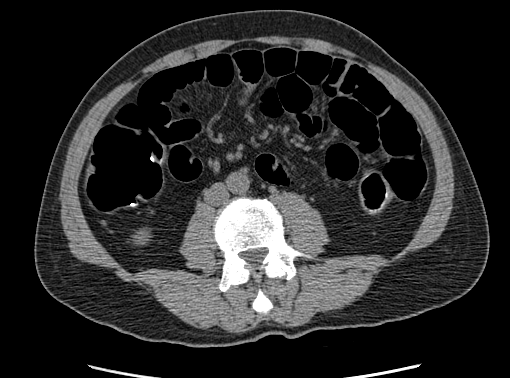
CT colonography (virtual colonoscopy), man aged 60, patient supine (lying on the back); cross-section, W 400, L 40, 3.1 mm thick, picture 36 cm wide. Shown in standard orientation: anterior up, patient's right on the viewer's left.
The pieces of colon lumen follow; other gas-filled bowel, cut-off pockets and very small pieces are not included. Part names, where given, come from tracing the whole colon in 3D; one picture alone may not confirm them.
Boxes give (left top right bottom), outlines (x y x y ...) and points (x y), in pixels.
The slice lies about 3 cm above the top of the iliac crests. Colon lumen: 3 pieces.
| Part | Side | Place | Width | Content |
| --- | --- | --- | --- | --- |
| upper cecum or lowest ascending colon | on the patient's right | (88 127 160 209) | 3.6 cm | gas-filled; some tagged residue lies along the wall |
| cecum near the ascending colon | on the patient's right | outline (129 106 135 107 144 127 134 126 122 122 119 119 119 115 122 111) | 1.2 cm | no fluid |
| descending colon | on the patient's left | (363 175 383 205) | 1.4 cm | gas-filled, no fluid |